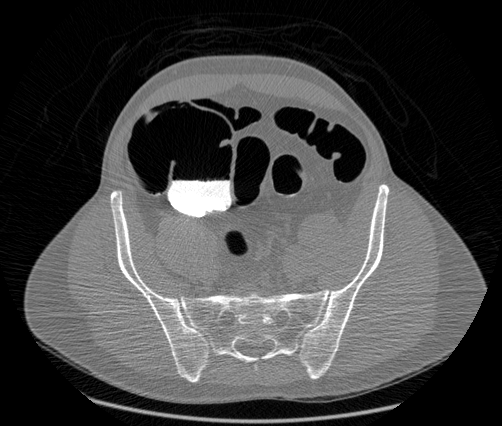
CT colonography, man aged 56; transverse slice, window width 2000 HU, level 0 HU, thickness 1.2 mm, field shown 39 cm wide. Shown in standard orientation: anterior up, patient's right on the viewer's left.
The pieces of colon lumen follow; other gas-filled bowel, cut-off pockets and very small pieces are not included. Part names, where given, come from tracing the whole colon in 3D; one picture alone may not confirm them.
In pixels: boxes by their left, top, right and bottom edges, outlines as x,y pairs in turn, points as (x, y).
Patient supine (lying on the back): fluid settles along the back wall.
Height: about 6 cm below the iliac crests. Colon lumen: 5 pieces.
1. Stretch from the ascending colon to the cecum, on the patient's right: (l=128, t=102, r=231, b=217); 4.5 cm wide; fluid fills about 25%, tagged (1660 HU), up to 32 mm deep, fluid at (l=172, t=177, r=229, b=217).
2. Sigmoid colon, near the midline: (l=226, t=232, r=245, b=253); 1.2 cm wide; gas only.
3. Sigmoid colon, near the midline: (l=234, t=137, r=269, b=204); 2.5 cm wide; gas-filled, no fluid.
4. Sigmoid colon, on the patient's left: (l=272, t=155, r=301, b=193); 1.9 cm wide; filled with gas.
5. Sigmoid colon, on the patient's left: outline (287,107,305,110,314,115,307,128,307,136,313,131,318,119,328,123,327,132,339,125,353,135,362,146,365,156,358,174,349,181,338,179,334,172,334,162,342,155,339,151,333,151,330,158,326,158,318,152,315,144,309,144,297,132,291,133,278,126,275,115); 1.9 cm wide; filled with gas.